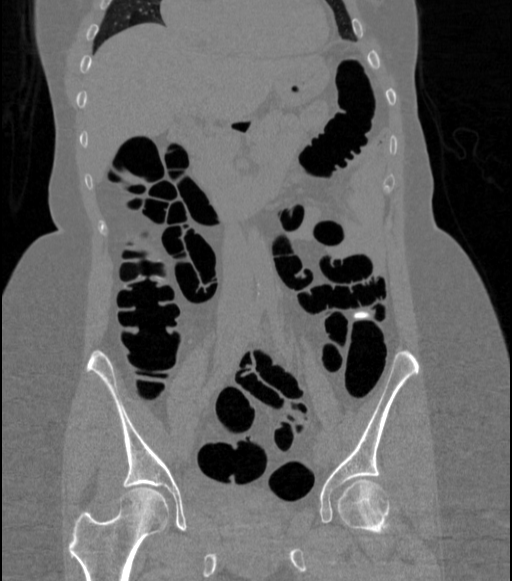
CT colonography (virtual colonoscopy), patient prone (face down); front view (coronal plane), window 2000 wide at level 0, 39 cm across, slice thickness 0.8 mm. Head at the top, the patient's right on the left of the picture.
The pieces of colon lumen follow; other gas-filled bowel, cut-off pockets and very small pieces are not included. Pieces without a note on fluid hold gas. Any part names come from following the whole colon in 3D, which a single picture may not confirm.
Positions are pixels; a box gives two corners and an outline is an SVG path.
11 separate pieces of colon lumen.
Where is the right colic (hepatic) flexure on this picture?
On the patient's right, x1=114 y1=137 x2=163 y2=181, 2.7 cm wide; on the patient's right, x1=129 y1=186 x2=144 y2=192, 0.6 cm wide.
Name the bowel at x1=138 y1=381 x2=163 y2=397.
Cecum, 1.2 cm wide.
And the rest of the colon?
Ascending colon near the cecum, on the patient's right, x1=117 y1=279 x2=179 y2=370, 3.2 cm wide.
Ascending colon, on the patient's right, x1=121 y1=261 x2=160 y2=281, 1.3 cm wide, almost all gas.
Ascending colon, on the patient's right, x1=123 y1=252 x2=141 y2=260, 0.6 cm wide.
Sigmoid colon, near the midline, x1=198 y1=442 x2=265 y2=483, 2.7 cm wide.
Sigmoid colon, near the midline, x1=216 y1=388 x2=253 y2=431, 2.5 cm wide.
Sigmoid colon, on the patient's left, x1=269 y1=463 x2=313 y2=500, 2.7 cm wide.
Left colic (splenic) flexure running into the transverse colon, on the patient's left, outline M344 61H356L368 81L374 105L370 126L363 134L366 141L359 146V152L351 149L352 157L343 158L345 165L335 163L329 175H315L299 158L307 147L312 146L313 139L325 133L326 126L337 113L347 112L339 104L336 82L339 65Z, 2.8 cm wide.
Descending colon near the sigmoid colon, on the patient's left, x1=346 y1=312 x2=385 y2=396, 2.8 cm wide, about 5% fluid, tagged bright, near 870 HU, fluid at x1=354 y1=312 x2=369 y2=321.